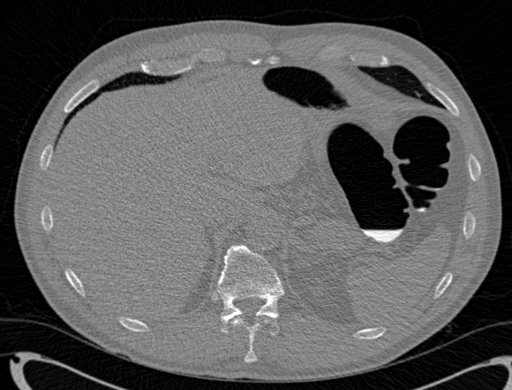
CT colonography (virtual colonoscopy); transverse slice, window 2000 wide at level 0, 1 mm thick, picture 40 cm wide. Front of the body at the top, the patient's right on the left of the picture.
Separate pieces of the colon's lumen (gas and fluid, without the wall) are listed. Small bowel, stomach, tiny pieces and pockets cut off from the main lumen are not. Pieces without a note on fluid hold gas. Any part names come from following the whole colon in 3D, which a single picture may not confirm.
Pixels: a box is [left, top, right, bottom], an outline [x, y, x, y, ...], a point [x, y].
The fluid lies against the back wall of the bowel, so the patient is supine (face up).
Height: about 15 cm above the top of the iliac crests. The open lumen of the colon shows in 3 places.
Descending colon near the splenic flexure, on the patient's left, at outline [344, 124, 361, 128, 378, 143, 391, 166, 391, 187, 398, 188, 407, 203, 402, 209, 408, 215, 401, 232, 390, 241, 378, 241, 362, 231, 331, 166, 328, 142, 334, 130]: 4.1 cm wide, fluid fills about 5%, contrast-tagged, about 840 HU, up to 12 mm deep, fluid at [362, 228, 401, 242]. Splenic flexure running into the transverse colon, on the patient's left, at [393, 116, 448, 186]: 3.6 cm wide. Splenic flexure, on the patient's left, at outline [409, 186, 425, 191, 434, 192, 435, 194, 433, 197, 424, 200, 427, 204, 429, 204, 428, 206, 421, 205, 417, 207, 413, 204, 413, 199, 406, 190, 406, 187]: 1.1 cm wide, gas-filled; some tagged residue lies along the wall.